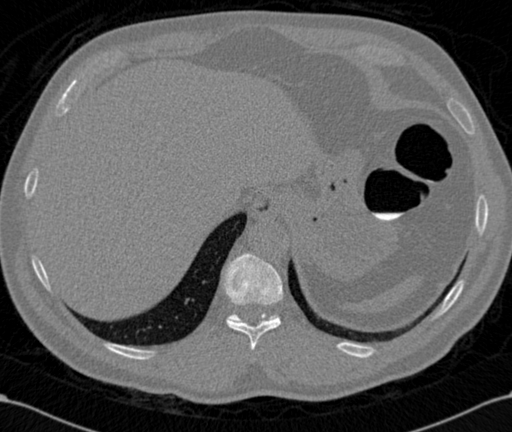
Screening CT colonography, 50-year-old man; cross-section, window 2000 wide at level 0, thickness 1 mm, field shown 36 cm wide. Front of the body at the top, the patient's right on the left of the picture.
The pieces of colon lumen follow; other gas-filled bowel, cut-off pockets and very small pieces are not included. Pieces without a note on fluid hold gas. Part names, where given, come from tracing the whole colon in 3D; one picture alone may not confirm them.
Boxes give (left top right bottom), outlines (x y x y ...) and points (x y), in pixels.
Patient supine (face up): fluid settles along the back wall.
Height: about 20 cm above the iliac crests. Colon lumen: 2 pieces.
1. Left colic (splenic) flexure, on the patient's left: (365 170 428 220); 3.2 cm wide; fluid fills about 10%, tagged bright, near 870 HU, up to 7 mm deep, fluid at (373 211 403 220).
2. Left colic (splenic) flexure, on the patient's left: (396 125 451 180); 3.2 cm wide.